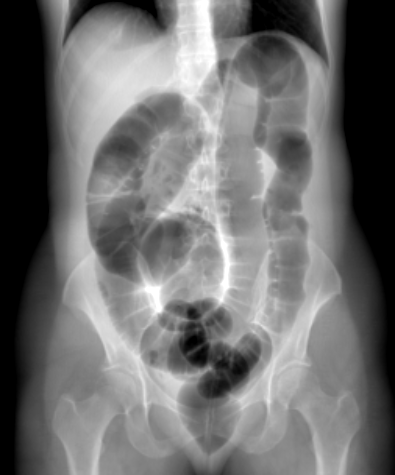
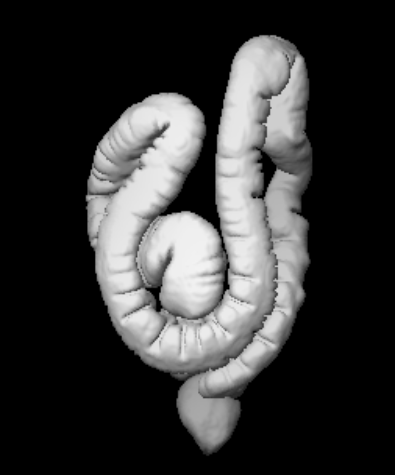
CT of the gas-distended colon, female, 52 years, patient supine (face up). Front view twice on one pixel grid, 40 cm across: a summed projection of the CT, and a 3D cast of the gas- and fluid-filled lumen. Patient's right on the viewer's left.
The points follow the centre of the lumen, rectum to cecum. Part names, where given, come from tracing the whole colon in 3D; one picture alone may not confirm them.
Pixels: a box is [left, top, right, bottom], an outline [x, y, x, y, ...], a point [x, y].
Rectum: [212, 445], [202, 407], [201, 394], [220, 389].
Rectosigmoid region: [220, 389], [221, 360], [185, 366].
Sigmoid colon: [185, 366], [191, 332], [220, 320], [210, 310], [179, 324], [179, 313], [198, 341], [195, 356], [220, 352], [252, 349], [241, 362], [212, 385], [227, 380], [259, 356], [278, 324], [283, 316].
Sigmoid-descending junction: [283, 316], [288, 282], [291, 252], [290, 234].
Descending colon: [290, 234], [281, 201], [294, 166], [287, 148], [278, 121], [287, 84], [285, 74].
Left colic (splenic) flexure: [285, 74], [265, 57], [250, 79].
Transverse colon: [250, 79], [243, 118], [237, 158], [234, 196], [247, 233], [255, 271], [245, 310], [221, 339], [185, 351], [149, 338], [127, 306], [117, 268], [122, 230], [146, 196], [167, 164], [186, 132].
Hepatic flexure: [186, 132], [157, 116], [131, 137].
Ascending colon: [131, 137], [116, 161], [109, 190], [112, 225], [129, 255], [159, 252], [165, 247].
Upper cecum or lowest ascending colon: [165, 247], [191, 243].
Cecum: [191, 243], [198, 279].
Centerline length 212 cm. It holds 2,840 mL of gas and 100 mL of fluid. The largest share of the fluid, 60 mL, is in the ascending colon. Widest in the cecum, 5.2 cm. The splenic flexure is 18 cm and the hepatic flexure 11 cm above the top of the iliac crests. The transverse colon reaches down to 12 cm below the top of the iliac crests.